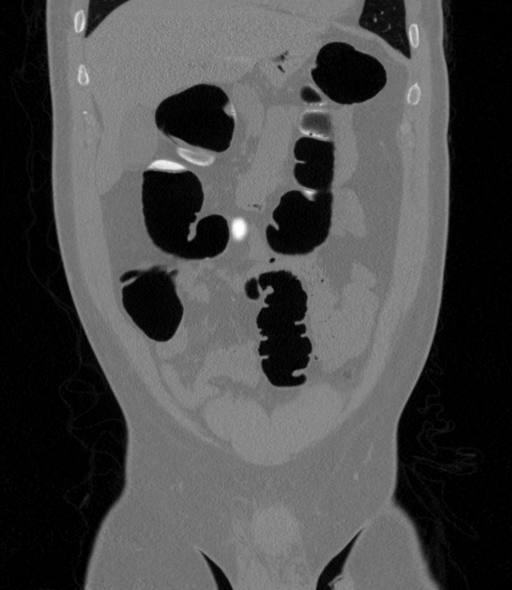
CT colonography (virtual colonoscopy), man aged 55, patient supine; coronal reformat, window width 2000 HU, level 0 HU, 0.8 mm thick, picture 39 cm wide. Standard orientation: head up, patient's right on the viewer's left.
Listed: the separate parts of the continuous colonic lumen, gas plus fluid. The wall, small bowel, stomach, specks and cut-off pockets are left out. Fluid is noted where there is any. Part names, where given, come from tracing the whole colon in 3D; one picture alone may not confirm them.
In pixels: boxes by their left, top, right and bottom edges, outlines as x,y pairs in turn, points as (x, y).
The open lumen of the colon shows in 10 places.
| Part | Side | Place | Width | Content |
| --- | --- | --- | --- | --- |
| cecum | on the patient's right | (l=123, t=269, r=181, b=340) | 3.8 cm | gas |
| transverse colon | on the patient's right | (l=143, t=171, r=227, b=257) | 4.1 cm | gas |
| transverse colon | on the patient's right | (l=149, t=159, r=185, b=169) | 0.9 cm | filled with fluid, tagged bright, near 780 HU |
| right colic (hepatic) flexure | on the patient's right | (l=156, t=85, r=233, b=151) | 4.1 cm | gas |
| sigmoid colon | near the midline | (l=247, t=279, r=257, b=297) | 0.7 cm | gas |
| sigmoid colon | near the midline | (l=257, t=271, r=310, b=384) | 3.0 cm | gas |
| transverse colon | on the patient's left | outline (301,138,331,144,331,176,325,190,330,195,329,222,318,244,304,252,286,253,275,250,267,237,268,226,279,230,273,215,281,198,297,191,314,202,322,190,302,184,295,174,296,165,307,163,295,154) | 3.7 cm | gas, with bright residue at its wall |
| transverse colon | on the patient's left | (l=300, t=110, r=331, b=137) | 1.9 cm | both gas and fluid |
| transverse colon | on the patient's left | (l=304, t=89, r=318, b=100) | 0.6 cm | gas |
| transverse colon | on the patient's left | (l=312, t=43, r=385, b=103) | 4.1 cm | gas |